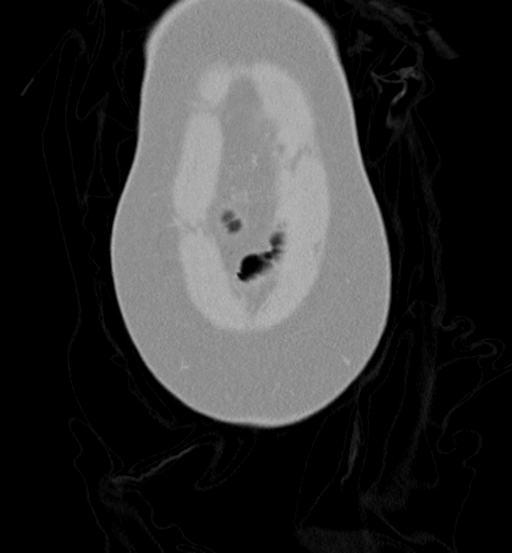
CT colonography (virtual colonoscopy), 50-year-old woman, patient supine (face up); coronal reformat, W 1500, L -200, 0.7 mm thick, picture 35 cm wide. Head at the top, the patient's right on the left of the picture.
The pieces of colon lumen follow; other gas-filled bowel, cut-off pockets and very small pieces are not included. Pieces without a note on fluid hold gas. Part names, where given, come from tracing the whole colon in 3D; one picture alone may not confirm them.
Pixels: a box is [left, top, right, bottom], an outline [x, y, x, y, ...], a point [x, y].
The open lumen of the colon shows in one place.
1. Transverse colon, near the midline: [239, 256, 262, 278]; 1.1 cm wide.